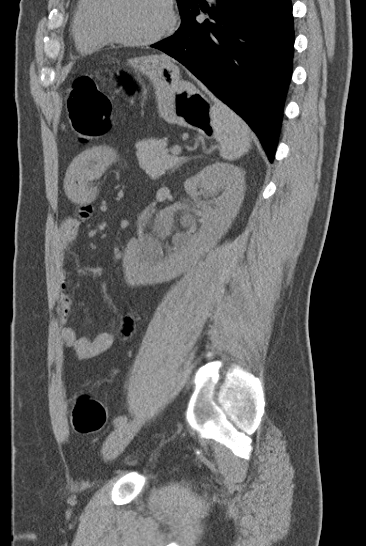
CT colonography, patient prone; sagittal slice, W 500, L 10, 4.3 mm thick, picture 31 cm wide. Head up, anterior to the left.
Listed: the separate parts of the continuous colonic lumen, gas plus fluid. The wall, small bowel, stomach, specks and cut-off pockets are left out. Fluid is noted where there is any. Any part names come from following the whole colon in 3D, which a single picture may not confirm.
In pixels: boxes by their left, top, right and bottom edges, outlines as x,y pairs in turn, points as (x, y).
The plane lies 5 cm left of the midline. Colon lumen: 2 pieces.
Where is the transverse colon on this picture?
(l=68, t=78, r=110, b=134), 2.8 cm wide.
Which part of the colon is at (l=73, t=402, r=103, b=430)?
Sigmoid colon, 2.2 cm wide.